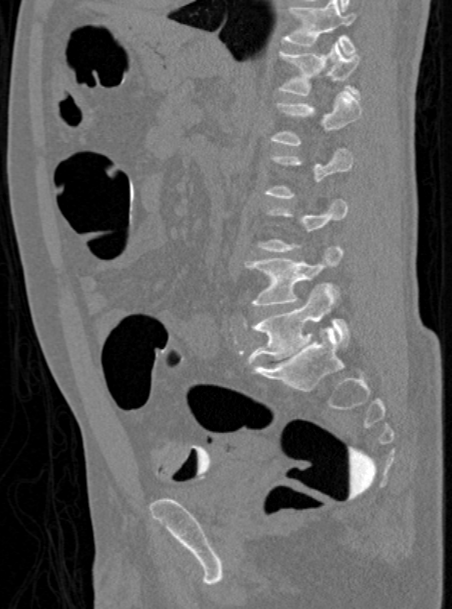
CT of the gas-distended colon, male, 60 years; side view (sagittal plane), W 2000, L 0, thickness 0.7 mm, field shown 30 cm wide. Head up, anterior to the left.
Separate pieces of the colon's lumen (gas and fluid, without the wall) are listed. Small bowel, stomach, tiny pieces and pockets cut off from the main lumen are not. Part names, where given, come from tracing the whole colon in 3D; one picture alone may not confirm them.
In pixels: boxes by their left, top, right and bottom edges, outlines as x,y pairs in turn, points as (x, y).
Position: supine, as the fluid layers on the back side.
The plane lies 2 cm left of the midline. Colon lumen: 7 pieces.
1. Transverse colon: (l=55, t=152, r=133, b=259); 3.8 cm wide; a little fluid, tagged bright, near 830 HU, up to 3 mm deep, fluid at (l=129, t=184, r=133, b=201).
2. Transverse colon: (l=67, t=26, r=126, b=86); 2.8 cm wide; gas only.
3. Sigmoid colon: (l=102, t=314, r=167, b=409); 3.4 cm wide; gas only.
4. Sigmoid colon: outline (194,446,200,446,207,454,209,459,209,465,207,470,204,471,201,476,187,477,186,479,182,480,174,479,174,475,187,461,192,450,195,449); 1.4 cm wide; fluid fills about 50%, contrast-tagged, about 790 HU, up to 11 mm deep, fluid at (l=194, t=446, r=209, b=476).
5. Sigmoid colon near the rectum: (l=188, t=386, r=271, b=432); 2.8 cm wide; no fluid.
6. Rectum: outline (279,486,291,489,294,492,303,494,306,497,312,498,313,500,321,503,317,506,308,506,307,508,285,506,284,508,279,508,276,511,268,512,265,509,267,497,273,489,278,488); 1.4 cm wide; gas-filled, no fluid.
7. Rectum: outline (293,421,310,422,343,443,345,450,350,446,370,457,376,473,369,487,353,499,339,500,288,476,291,469,305,471,313,465,309,459,287,455,283,449,283,431); 3.4 cm wide; about 25% fluid, tagged (870 HU), up to 20 mm deep, fluid at (l=346, t=446, r=376, b=499).